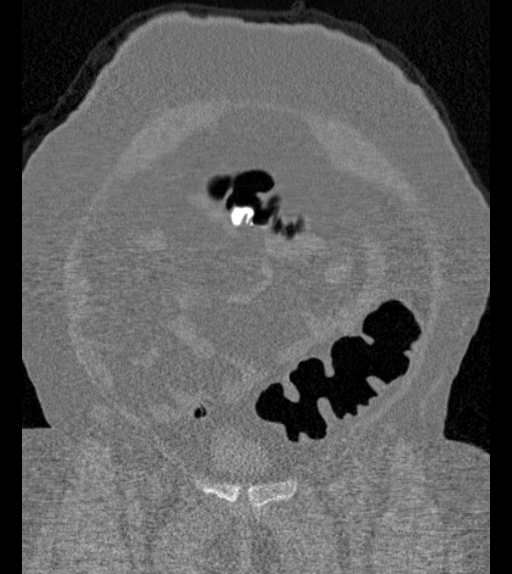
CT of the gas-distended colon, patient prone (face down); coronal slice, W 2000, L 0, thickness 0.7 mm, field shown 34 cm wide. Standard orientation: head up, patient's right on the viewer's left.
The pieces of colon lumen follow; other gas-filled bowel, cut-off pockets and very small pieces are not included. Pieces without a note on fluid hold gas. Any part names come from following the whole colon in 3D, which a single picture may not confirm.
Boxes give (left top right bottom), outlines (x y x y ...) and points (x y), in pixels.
The open lumen of the colon shows in 3 places.
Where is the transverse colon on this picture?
Near the midline, (210 178 229 198), 1.0 cm wide; near the midline, (227 171 277 224), 1.9 cm wide, fluid fills about 20%, tagged (1340 HU), fluid at (231 205 254 224).
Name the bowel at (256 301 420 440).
Sigmoid colon near the descending colon, 2.9 cm wide.